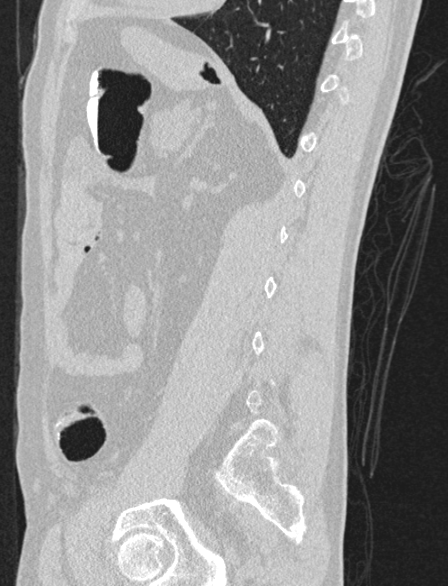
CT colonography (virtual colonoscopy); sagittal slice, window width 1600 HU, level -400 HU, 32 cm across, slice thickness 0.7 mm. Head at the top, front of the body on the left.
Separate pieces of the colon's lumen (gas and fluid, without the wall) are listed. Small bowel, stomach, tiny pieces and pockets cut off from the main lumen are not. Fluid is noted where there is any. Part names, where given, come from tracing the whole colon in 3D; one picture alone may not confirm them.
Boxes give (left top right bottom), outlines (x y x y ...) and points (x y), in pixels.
Patient prone (lying on the front): fluid settles along the front wall.
The plane lies 4 cm left of the midline. 2 separate pieces of colon lumen.
| Part | Place | Width | Content |
| --- | --- | --- | --- |
| colon | (56 418 104 460) | 2.5 cm | about 5% fluid, up to 4 mm deep, fluid at (56 428 61 439) |
| colon | (87 70 150 171) | 3.5 cm | about 15% fluid, tagged (1030 HU), up to 11 mm deep, fluid at (87 71 102 148) |